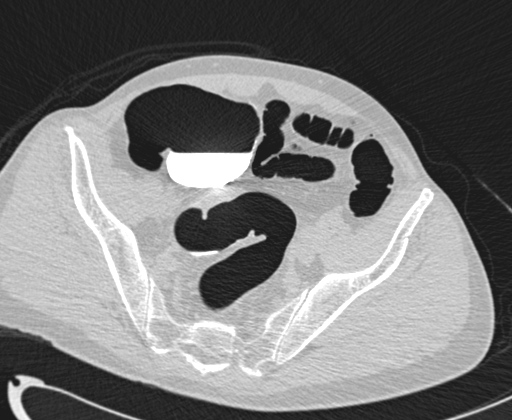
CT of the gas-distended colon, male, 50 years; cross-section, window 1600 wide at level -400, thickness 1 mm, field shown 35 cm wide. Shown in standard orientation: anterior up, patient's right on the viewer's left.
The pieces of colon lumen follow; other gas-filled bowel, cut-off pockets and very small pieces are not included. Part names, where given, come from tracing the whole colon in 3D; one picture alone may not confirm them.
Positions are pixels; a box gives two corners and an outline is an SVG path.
Patient supine: fluid settles along the posterior wall.
Height: about 9 cm below the top of the iliac crests. 4 separate pieces of colon lumen.
| Part | Side | Place | Width | Content |
| --- | --- | --- | --- | --- |
| stretch from the ascending colon to the cecum | on the patient's right | x1=125 y1=85 x2=258 y2=186 | 5.6 cm | about 25% fluid, tagged (2020 HU), up to 25 mm deep, fluid at x1=172 y1=151 x2=248 y2=186 |
| sigmoid colon near the rectum | near the midline | outline M246 193L266 194L284 204L294 216V230L279 264L267 278L226 305L210 306L200 290L206 271L238 250L264 241L267 235L255 234L251 228L245 236L222 248L197 250L178 241L175 226L189 209L199 210L201 219L206 220L211 209Z | 2.7 cm | gas-filled; some tagged residue lies along the wall |
| sigmoid colon | on the patient's left | outline M302 114H307L309 116L310 123L314 116L328 121L330 123L327 133L328 139L333 130L339 128L341 129L339 133L340 137L347 129L350 130L352 132V141L349 145L340 147L337 142L331 144L327 143L325 140L321 143L310 139L307 135H303L297 131L293 125L295 119Z | 1.4 cm | filled with gas |
| sigmoid colon | on the patient's left | x1=350 y1=139 x2=392 y2=216 | 2.4 cm | gas-filled, no fluid |